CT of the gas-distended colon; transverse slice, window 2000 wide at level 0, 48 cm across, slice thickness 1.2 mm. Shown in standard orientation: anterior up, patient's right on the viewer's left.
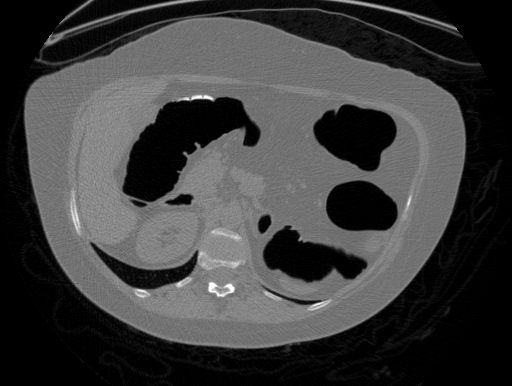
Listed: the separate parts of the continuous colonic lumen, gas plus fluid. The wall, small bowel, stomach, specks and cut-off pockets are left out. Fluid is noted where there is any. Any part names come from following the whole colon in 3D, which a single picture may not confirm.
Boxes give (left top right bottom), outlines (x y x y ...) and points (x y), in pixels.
Patient prone (face down): fluid settles along the front wall.
The slice lies about 13 cm above the iliac crests. Colon lumen: 4 pieces.
1. Colonic loop, on the patient's right: outline (193 95 207 95 214 102 226 97 240 101 259 132 256 142 244 144 244 125 222 133 202 147 194 141 193 151 181 153 185 164 176 170 179 174 170 190 153 200 126 193 123 187 130 154 141 133 156 122 166 104); 4.6 cm wide; a little fluid, contrast-tagged, about 680 HU, up to 7 mm deep, fluid at (182 95 213 101).
2. Colonic loop, on the patient's left: outline (286 226 298 234 298 242 339 250 347 257 362 260 365 267 351 278 345 277 333 266 321 278 312 280 292 276 278 267 271 268 264 258 264 250 274 235); 3.4 cm wide.
3. Colonic loop, on the patient's left: (314 105 395 170); 5.0 cm wide.
4. Colonic loop, on the patient's left: (327 181 396 229); 4.5 cm wide.
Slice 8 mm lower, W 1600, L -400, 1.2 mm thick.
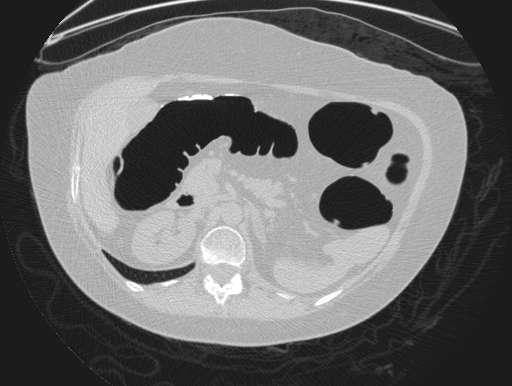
5 separate pieces of colon lumen.
1. Colonic loop, on the patient's right: (114 158 119 172); 0.5 cm wide.
2. Colonic loop, across the midline: outline (226 94 244 97 254 113 289 125 296 137 294 153 275 156 273 141 264 154 259 153 259 144 253 154 232 152 232 138 221 134 201 148 196 143 198 150 194 154 182 151 187 164 183 169 176 168 181 178 165 198 144 209 122 207 115 196 115 186 124 168 122 152 132 139 163 107 180 97 208 95 213 100); 5.1 cm wide; a little fluid, tagged (860 HU), up to 6 mm deep, fluid at (179 95 212 100).
3. Colonic loop, on the patient's left: (309 103 392 167); 5.6 cm wide.
4. Colonic loop, on the patient's left: (320 177 391 228); 4.5 cm wide.
5. Colonic loop, on the patient's left: (387 154 407 182); 1.7 cm wide.
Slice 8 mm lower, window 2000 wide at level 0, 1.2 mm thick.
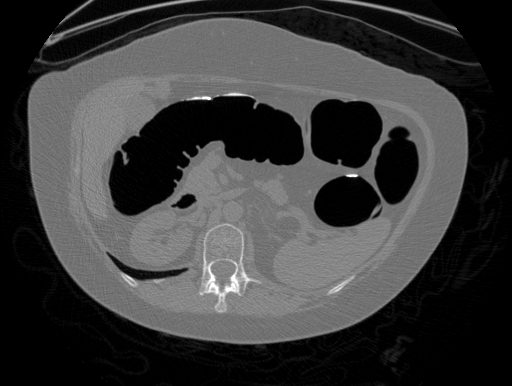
Colon lumen: 4 pieces.
1. Colonic loop, across the midline: outline (229 92 247 94 254 100 253 109 264 104 288 114 300 129 300 159 276 164 268 157 262 161 231 157 221 139 210 140 202 147 196 144 193 156 185 150 181 152 188 163 183 167 176 165 181 176 172 180 173 191 164 199 134 214 117 209 109 182 115 154 120 152 124 166 129 161 122 145 134 136 140 137 144 126 170 105 194 96 207 96 212 101); 4.7 cm wide; under 5% fluid, contrast-tagged, about 680 HU, up to 5 mm deep, fluid at (223 92 245 96) and (188 96 211 100).
2. Colonic loop, on the patient's left: (311 100 381 167); 5.3 cm wide.
3. Colonic loop, on the patient's left: (315 176 379 226); 4.5 cm wide; gas-filled; some tagged residue lies along the wall.
4. Colonic loop, on the patient's left: (375 127 417 203); 3.8 cm wide.